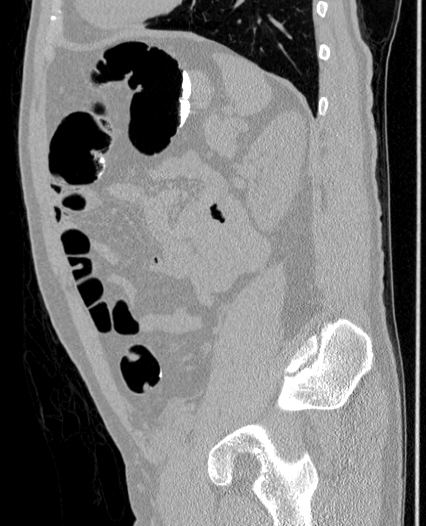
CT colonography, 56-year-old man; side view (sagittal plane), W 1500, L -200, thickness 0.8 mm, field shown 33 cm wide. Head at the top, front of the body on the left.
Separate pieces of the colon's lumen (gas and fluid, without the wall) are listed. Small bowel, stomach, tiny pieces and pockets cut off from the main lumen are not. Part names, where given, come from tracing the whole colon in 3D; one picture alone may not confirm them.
Boxes give (left top right bottom), outlines (x y x y ...) and points (x y), in pixels.
The fluid lies against the posterior wall of the bowel, so the patient is supine (face up).
The plane lies 6 cm left of the midline. Colon lumen: 3 pieces.
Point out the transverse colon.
(49 112 109 183), 3.1 cm wide, almost all gas.
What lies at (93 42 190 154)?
Descending colon running into the splenic flexure, 4.1 cm wide, 10% of it is fluid, contrast-tagged, about 1320 HU, up to 11 mm deep, fluid at (177 72 190 127).
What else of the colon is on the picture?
Sigmoid colon, outline (135 346 142 346 146 349 155 359 159 368 157 375 158 380 153 385 145 381 141 387 141 392 134 391 129 387 121 369 123 357 129 362 135 362 140 358 141 355 139 353 131 350 131 348), 2.0 cm wide, gas-filled, no fluid.